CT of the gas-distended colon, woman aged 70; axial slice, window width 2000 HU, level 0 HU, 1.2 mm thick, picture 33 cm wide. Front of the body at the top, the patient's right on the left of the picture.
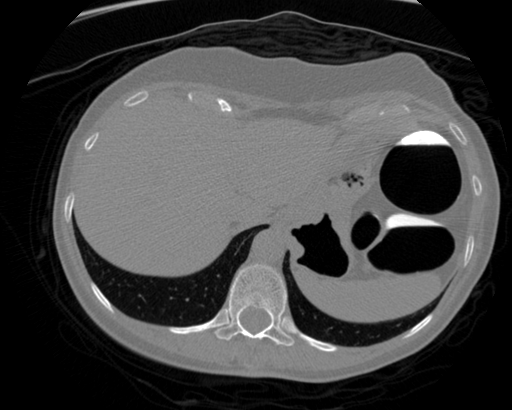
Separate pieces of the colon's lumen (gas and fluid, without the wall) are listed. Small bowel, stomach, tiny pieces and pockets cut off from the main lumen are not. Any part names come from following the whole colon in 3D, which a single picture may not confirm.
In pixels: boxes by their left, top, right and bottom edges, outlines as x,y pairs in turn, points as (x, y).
Position: prone (face down), as the fluid layers on the anterior side.
Height: about 15 cm above the iliac crests. Colon lumen: 3 pieces.
1. Colonic loop, on the patient's left: (l=352, t=214, r=379, b=248); 1.5 cm wide; gas only.
2. Colonic loop, on the patient's left: (l=368, t=214, r=453, b=272); 3.5 cm wide; about 15% fluid, contrast-tagged, about 900 HU, up to 11 mm deep, fluid at (l=386, t=214, r=443, b=230).
3. Colonic loop, on the patient's left: (l=380, t=130, r=460, b=213); 4.8 cm wide; about 15% fluid, tagged (1700 HU), up to 12 mm deep, fluid at (l=396, t=130, r=449, b=147).